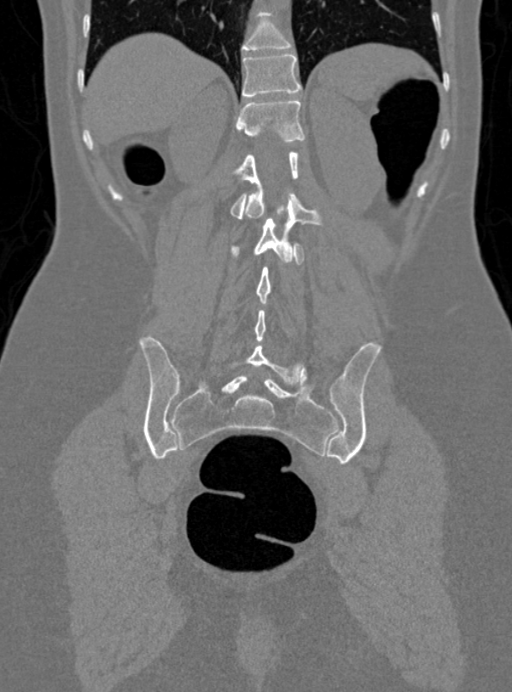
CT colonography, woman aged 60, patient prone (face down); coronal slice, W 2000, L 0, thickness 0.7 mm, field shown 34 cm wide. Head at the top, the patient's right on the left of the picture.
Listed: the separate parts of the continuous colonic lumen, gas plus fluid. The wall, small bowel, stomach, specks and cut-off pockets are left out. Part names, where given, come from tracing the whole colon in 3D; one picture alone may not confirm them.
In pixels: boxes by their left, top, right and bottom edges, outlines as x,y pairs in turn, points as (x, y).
The open lumen of the colon shows in 3 places.
1. Loop of colon, on the patient's right: (l=125, t=147, r=164, b=184); 2.4 cm wide; filled with gas.
2. Loop of colon, across the midline: (l=187, t=435, r=315, b=571); 4.4 cm wide; no fluid.
3. Loop of colon, on the patient's left: outline (410,79,428,80,435,86,438,110,423,160,414,170,405,194,397,201,391,200,387,190,388,176,379,160,371,119,380,111,382,97); 3.8 cm wide; no fluid.